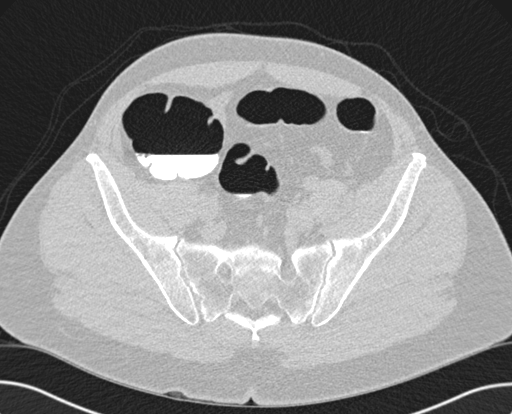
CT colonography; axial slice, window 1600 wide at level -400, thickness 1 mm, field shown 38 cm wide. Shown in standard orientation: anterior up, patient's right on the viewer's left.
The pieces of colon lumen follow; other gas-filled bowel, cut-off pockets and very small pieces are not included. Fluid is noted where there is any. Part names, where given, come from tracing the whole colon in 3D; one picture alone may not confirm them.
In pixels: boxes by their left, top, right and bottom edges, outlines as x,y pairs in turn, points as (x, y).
The fluid lies against the posterior wall of the bowel, so the patient is supine.
The slice lies about 7 cm below the top of the iliac crests. The open lumen of the colon shows in 4 places.
Cecum, on the patient's right, at (l=123, t=93, r=222, b=179): 5.0 cm wide, fluid fills about 25%, contrast-tagged, about 960 HU, up to 21 mm deep, fluid at (l=136, t=152, r=217, b=179). Sigmoid colon near the rectum, near the midline, at (l=219, t=144, r=277, b=193): 2.2 cm wide. Sigmoid colon, near the midline, at (l=237, t=88, r=324, b=123): 2.5 cm wide. Sigmoid colon, on the patient's left, at (l=337, t=98, r=374, b=129): 2.3 cm wide.